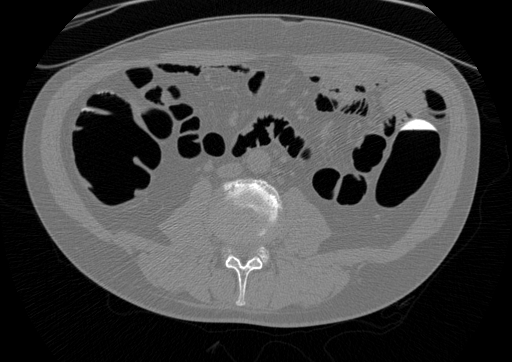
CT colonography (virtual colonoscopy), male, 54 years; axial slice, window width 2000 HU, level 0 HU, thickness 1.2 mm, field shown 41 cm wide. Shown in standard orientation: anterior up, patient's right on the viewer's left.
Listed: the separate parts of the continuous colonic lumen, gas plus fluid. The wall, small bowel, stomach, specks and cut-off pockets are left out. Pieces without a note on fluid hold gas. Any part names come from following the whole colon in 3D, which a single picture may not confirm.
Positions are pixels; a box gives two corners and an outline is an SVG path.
Position: prone (lying on the front), as the fluid layers on the anterior side.
Level: about 4 cm above the iliac crests. 3 separate pieces of colon lumen.
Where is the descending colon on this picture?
On the patient's left, outline M413 119L424 120L435 128L439 139V156L418 188L395 205H382L376 197L378 180L401 128Z, 3.7 cm wide, fluid fills about 10%, tagged (1090 HU), up to 10 mm deep, fluid at x1=401 y1=119 x2=435 y2=131.
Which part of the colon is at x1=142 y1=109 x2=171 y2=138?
Upper cecum or lowest ascending colon, 1.9 cm wide.
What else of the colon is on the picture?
Ascending colon near the cecum, on the patient's right, outline M107 93L128 104L132 120L157 144L160 152L153 168L137 155L131 158L134 165L149 175L148 183L143 188L136 187L131 198L115 204L105 203L90 189L93 185L81 174L73 146V132L84 127L76 124L81 113H113L87 104L93 95Z, 4.7 cm wide, gas-filled; some tagged residue lies along the wall.